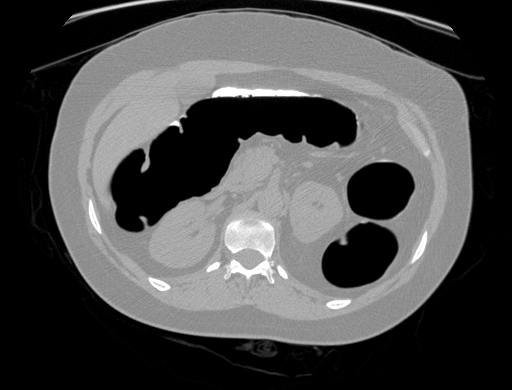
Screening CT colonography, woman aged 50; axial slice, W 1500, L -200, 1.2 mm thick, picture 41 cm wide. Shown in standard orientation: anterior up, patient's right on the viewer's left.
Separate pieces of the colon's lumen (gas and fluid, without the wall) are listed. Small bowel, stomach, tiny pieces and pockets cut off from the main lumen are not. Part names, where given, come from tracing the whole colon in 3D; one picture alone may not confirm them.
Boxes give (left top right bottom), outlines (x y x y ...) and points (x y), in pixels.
Position: prone (lying on the front), as the fluid layers on the anterior side.
The slice lies about 13 cm above the top of the iliac crests. 3 separate pieces of colon lumen.
1. Transverse colon running into the hepatic flexure, across the midline: outline (226 87 317 94 353 113 354 138 345 145 335 140 318 146 308 142 304 134 296 142 282 133 271 135 258 130 245 139 239 136 238 147 223 175 208 191 179 200 153 224 139 215 140 230 120 226 111 188 118 166 141 149 144 160 139 171 145 172 151 163 153 141 173 122 178 123 178 132 182 134 180 120 188 117 191 106); 5.0 cm wide; 5% of it is fluid, contrast-tagged, about 730 HU, up to 10 mm deep, fluid at (207 87 313 98) and (171 122 178 127).
2. Descending colon, on the patient's left: (322 223 397 286); 3.7 cm wide; no fluid.
3. Transverse colon, on the patient's left: (347 163 413 218); 4.4 cm wide; no fluid.
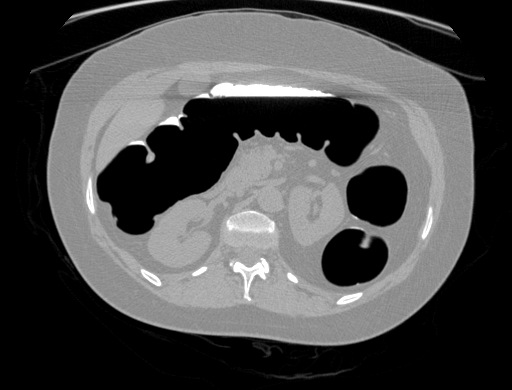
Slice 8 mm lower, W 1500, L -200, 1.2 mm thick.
Colon lumen: 3 pieces.
1. Transverse colon running into the hepatic flexure, across the midline: outline (220 83 286 86 328 93 346 100 352 107 367 107 375 114 378 126 348 165 329 158 325 151 330 144 328 139 315 149 302 141 298 131 295 141 286 140 277 130 267 136 255 128 245 139 234 131 231 134 237 146 212 185 154 214 151 227 142 233 120 228 112 205 99 196 99 175 129 146 143 146 144 162 151 163 156 155 147 138 158 124 176 116 182 131 179 116 188 116 183 111 186 104); 5.1 cm wide; about 10% fluid, tagged bright, near 1010 HU, up to 13 mm deep, fluid at (194 83 333 99) and (158 116 179 127).
2. Descending colon, on the patient's left: (322 229 387 285); 3.5 cm wide; gas only.
3. Transverse colon, on the patient's left: (347 166 406 225); 4.3 cm wide; no fluid.
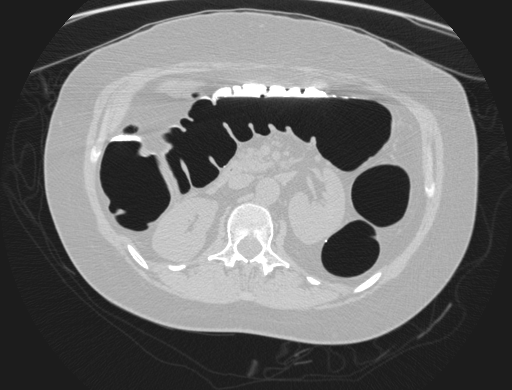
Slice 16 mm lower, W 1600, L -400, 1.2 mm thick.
Colon lumen: 4 pieces.
1. Hepatic flexure running into the ascending colon, on the patient's right: (100 135 169 230); 4.4 cm wide; about 5% fluid, tagged (1160 HU), up to 6 mm deep, fluid at (110 135 139 142).
2. Transverse colon running into the hepatic flexure, across the midline: outline (246 83 300 92 313 87 373 101 389 112 389 135 375 153 344 170 322 155 314 135 306 141 289 125 280 130 271 122 262 134 250 121 252 135 242 141 223 121 234 153 222 166 207 156 218 173 203 186 193 185 180 157 189 184 181 192 166 156 174 146 166 134 187 130 181 120 194 120 189 112 203 96); 5.2 cm wide; fluid fills about 10%, tagged (840 HU), up to 16 mm deep, fluid at (205 83 333 102).
3. Descending colon, on the patient's left: (322 221 378 276); 3.7 cm wide; gas only.
4. Transverse colon, on the patient's left: (352 165 409 226); 4.3 cm wide; gas only.